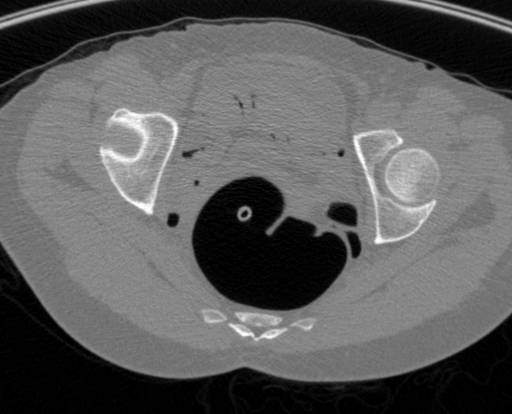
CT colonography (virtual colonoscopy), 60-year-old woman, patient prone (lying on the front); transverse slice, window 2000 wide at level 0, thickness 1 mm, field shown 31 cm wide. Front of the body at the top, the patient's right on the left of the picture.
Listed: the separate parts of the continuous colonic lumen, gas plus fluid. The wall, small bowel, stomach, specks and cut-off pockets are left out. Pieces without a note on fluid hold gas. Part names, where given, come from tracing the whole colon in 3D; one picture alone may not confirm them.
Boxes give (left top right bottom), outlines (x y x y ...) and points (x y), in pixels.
Level: about 10 cm below the iliac crests. Colon lumen: one piece.
1. Rectum, near the midline: (193 178 345 309); 4.6 cm wide.